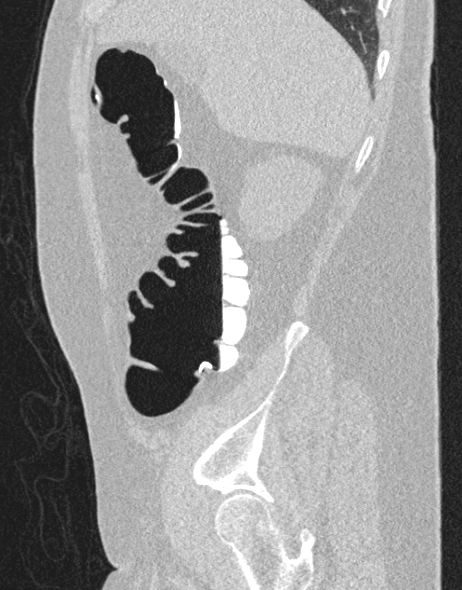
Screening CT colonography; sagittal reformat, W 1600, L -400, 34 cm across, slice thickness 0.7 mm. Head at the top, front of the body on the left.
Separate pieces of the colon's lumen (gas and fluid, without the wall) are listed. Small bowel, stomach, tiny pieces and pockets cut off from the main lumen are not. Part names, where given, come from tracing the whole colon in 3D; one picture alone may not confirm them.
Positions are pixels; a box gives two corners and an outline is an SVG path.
Patient supine (face up): fluid settles along the posterior wall.
The plane lies 10 cm right of the midline. The open lumen of the colon shows in 4 places.
Right colic (hepatic) flexure running into the ascending colon at outline M112 49L123 54L131 51L149 59L177 104L178 138H170L165 145L179 147L181 154L170 165L148 176L140 172L128 144L131 135L122 132L121 124L129 120L128 114L123 113L111 122L101 113L103 95L96 83V67L99 58Z: 4.3 cm wide, a little fluid, tagged (1020 HU), up to 5 mm deep, fluid at x1=173 y1=100 x2=179 y2=140. Stretch from the ascending colon to the cecum at outline M194 214L220 216L225 234L240 249L235 258L247 266L238 276L248 297L224 302L241 305L244 329L240 338L216 336L211 343H233L237 358L231 366L218 370L202 360L210 366L192 372L197 382L183 401L146 415L132 405L127 372L132 366L160 370L131 354L129 325L136 316L129 297L135 291L152 310L140 289L142 276L152 272L171 288L176 282L160 269V260L171 257L182 269L191 266L183 258L199 253L174 252L167 238L185 232L178 225L208 226L184 219Z: 5.3 cm wide, 20% of it is fluid, tagged bright, near 950 HU, up to 24 mm deep, fluid at x1=218 y1=220 x2=249 y2=338, x1=216 y1=343 x2=237 y2=370 and x1=197 y1=362 x2=210 y2=371. Ascending colon at outline M180 167L199 170L206 179V185L197 193L187 196L176 203H170L166 200L164 195L165 189L161 188Z: 2.1 cm wide, no fluid. Ascending colon at x1=181 y1=193 x2=211 y2=209: 0.7 cm wide, no fluid.